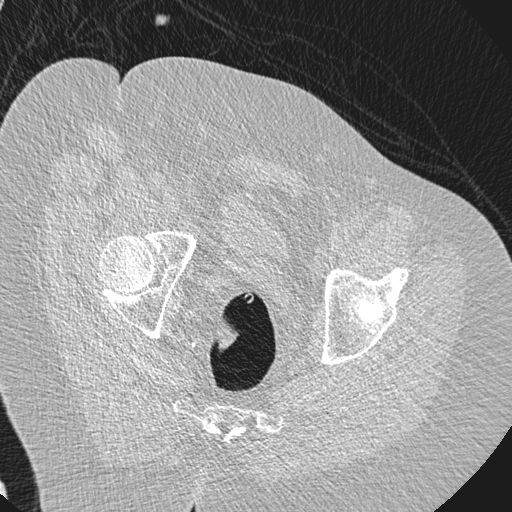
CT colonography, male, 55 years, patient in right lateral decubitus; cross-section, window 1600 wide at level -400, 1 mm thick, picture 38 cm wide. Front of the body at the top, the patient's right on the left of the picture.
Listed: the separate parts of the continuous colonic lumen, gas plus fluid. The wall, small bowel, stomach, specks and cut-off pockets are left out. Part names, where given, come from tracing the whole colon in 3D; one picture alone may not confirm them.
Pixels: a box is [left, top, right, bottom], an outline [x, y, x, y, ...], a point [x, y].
The slice lies about 13 cm below the iliac crests. Colon lumen: one piece.
1. Rectum, near the midline: [210, 293, 275, 390]; 3.4 cm wide; gas-filled, no fluid.
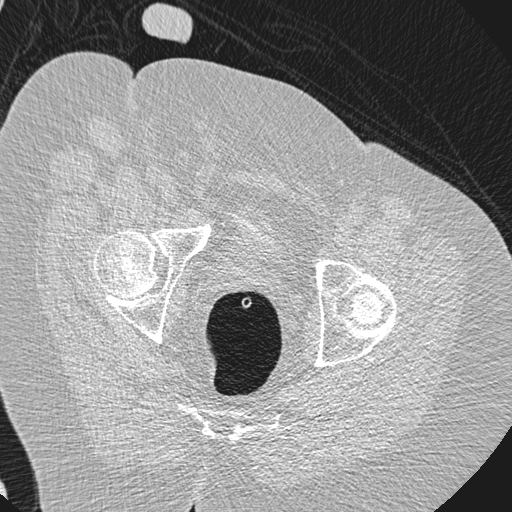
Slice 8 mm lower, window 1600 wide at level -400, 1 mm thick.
The open lumen of the colon shows in one place.
1. Rectum, near the midline: [206, 292, 281, 395]; 5.0 cm wide; gas-filled; some tagged residue lies along the wall.
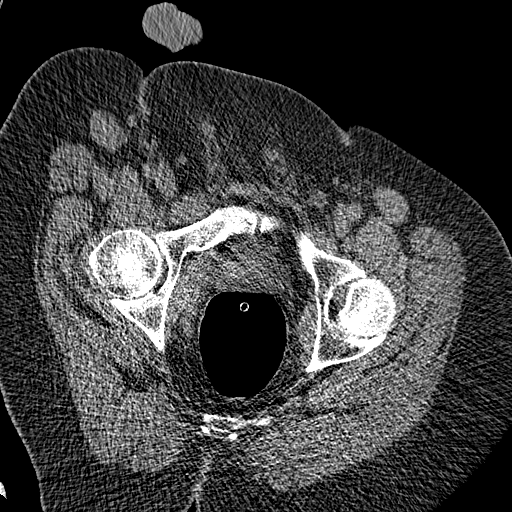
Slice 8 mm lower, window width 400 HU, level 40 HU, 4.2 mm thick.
Colon lumen: one piece.
1. Rectum, near the midline: [200, 293, 285, 396]; 6.2 cm wide; gas only.